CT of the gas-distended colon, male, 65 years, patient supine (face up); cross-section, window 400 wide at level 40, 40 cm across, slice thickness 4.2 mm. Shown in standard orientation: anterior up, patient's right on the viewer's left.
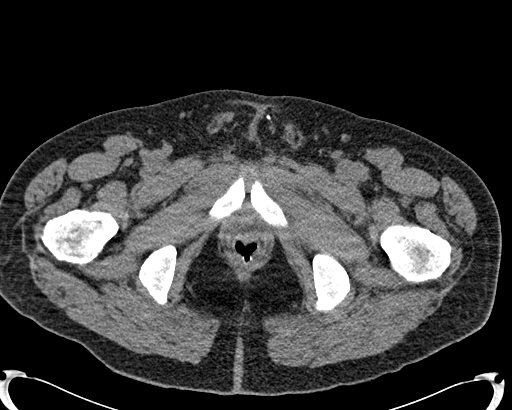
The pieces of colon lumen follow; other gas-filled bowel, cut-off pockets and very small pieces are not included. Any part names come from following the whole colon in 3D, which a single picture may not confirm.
Pixels: a box is [left, top, right, bottom], an outline [x, y, x, y, ...], a point [x, y].
Level: about 19 cm below the iliac crests. Colon lumen: one piece.
1. Rectum, near the midline: [236, 243, 255, 253]; 0.5 cm wide; gas only.